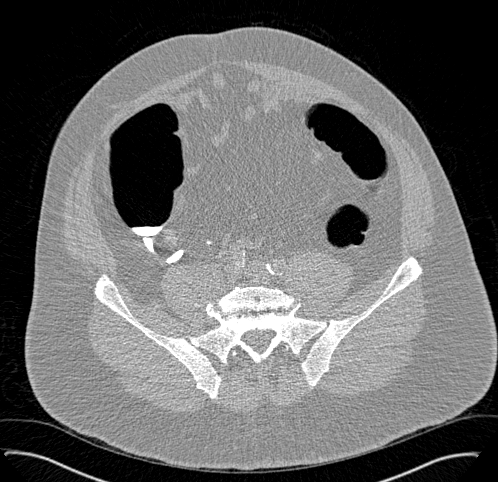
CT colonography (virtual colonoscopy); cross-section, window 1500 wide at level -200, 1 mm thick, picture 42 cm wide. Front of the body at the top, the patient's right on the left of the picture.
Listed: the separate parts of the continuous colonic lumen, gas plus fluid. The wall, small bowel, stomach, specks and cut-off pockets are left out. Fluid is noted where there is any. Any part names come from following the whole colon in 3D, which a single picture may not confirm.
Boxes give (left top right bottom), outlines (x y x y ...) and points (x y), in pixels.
The fluid lies against the posterior wall of the bowel, so the patient is supine.
Level: about 4 cm below the top of the iliac crests. Colon lumen: 3 pieces.
Cecum, on the patient's right, at (110 104 182 237): 6.0 cm wide, a little fluid, tagged bright, near 1860 HU, up to 12 mm deep, fluid at (132 224 161 237). Sigmoid colon, on the patient's left, at outline (318 104 331 105 348 112 377 138 385 158 385 168 380 175 368 179 360 177 343 159 340 150 333 149 315 136 314 128 308 126 308 116): 3.2 cm wide. Sigmoid-descending junction, on the patient's left, at (327 205 367 246): 2.7 cm wide.